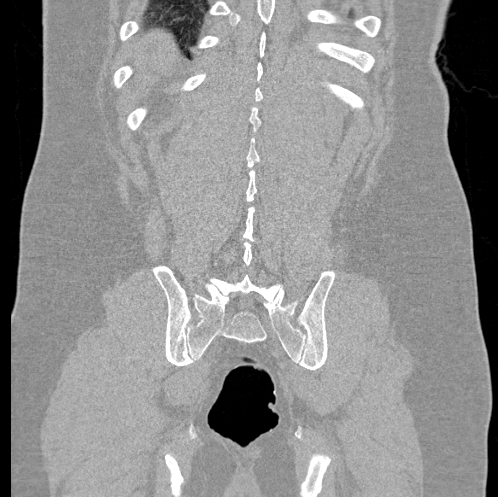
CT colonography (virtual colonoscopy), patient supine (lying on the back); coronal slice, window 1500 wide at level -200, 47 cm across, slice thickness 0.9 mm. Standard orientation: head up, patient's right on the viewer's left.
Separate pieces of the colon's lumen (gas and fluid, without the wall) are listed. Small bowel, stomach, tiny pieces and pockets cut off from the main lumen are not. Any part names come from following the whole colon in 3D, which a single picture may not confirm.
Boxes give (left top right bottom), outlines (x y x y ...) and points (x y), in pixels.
Colon lumen: one piece.
Colonic loop, near the midline, at (208 366 277 446): 5.1 cm wide, no fluid.